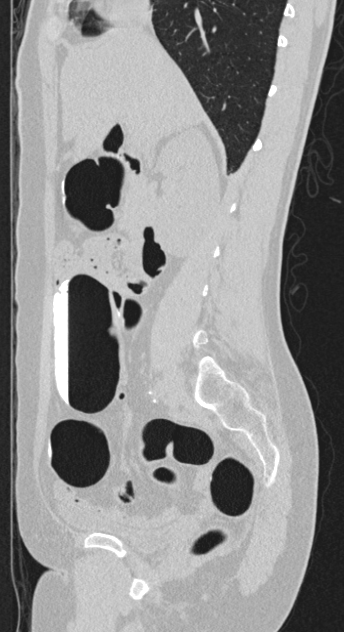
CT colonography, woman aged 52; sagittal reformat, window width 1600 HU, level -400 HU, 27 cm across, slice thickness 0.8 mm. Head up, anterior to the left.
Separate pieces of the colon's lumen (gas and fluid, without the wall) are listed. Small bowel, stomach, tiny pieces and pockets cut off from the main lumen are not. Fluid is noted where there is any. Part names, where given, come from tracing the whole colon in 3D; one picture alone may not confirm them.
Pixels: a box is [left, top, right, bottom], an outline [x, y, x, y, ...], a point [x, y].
Position: prone (face down), as the fluid layers on the front side.
The plane lies 4 cm right of the midline. Colon lumen: 8 pieces.
Transverse colon at [51, 420, 108, 487]: 4.3 cm wide, gas, with bright residue at its wall. Cecum near the ascending colon at [53, 275, 118, 412]: 5.0 cm wide, about 20% fluid, tagged (800 HU), up to 15 mm deep, fluid at [53, 279, 71, 404]. Transverse colon near the hepatic flexure at [61, 158, 122, 229]: 3.7 cm wide, a little fluid, tagged (420 HU), up to 3 mm deep, fluid at [61, 181, 64, 191]. Upper cecum or lowest ascending colon at [124, 300, 140, 326]: 1.3 cm wide. Sigmoid colon at [143, 419, 212, 463]: 2.7 cm wide. Sigmoid colon at [154, 468, 173, 481]: 0.9 cm wide. Rectum at outline [210, 532, 219, 533, 222, 539, 204, 552, 195, 552, 194, 548, 197, 541, 201, 537]: 1.1 cm wide. Sigmoid colon near the rectum at [211, 459, 252, 515]: 3.2 cm wide.